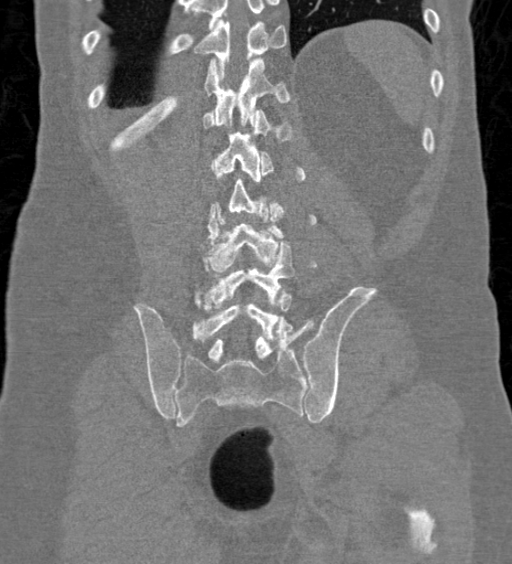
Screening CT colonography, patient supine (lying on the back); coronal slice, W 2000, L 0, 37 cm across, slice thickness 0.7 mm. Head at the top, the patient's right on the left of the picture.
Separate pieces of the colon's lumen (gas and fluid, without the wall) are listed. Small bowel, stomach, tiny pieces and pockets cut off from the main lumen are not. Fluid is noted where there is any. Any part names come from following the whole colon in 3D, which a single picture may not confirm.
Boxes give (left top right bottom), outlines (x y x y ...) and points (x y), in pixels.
The open lumen of the colon shows in one place.
1. Rectum, near the midline: (210 436 273 508); 4.2 cm wide; almost all gas.